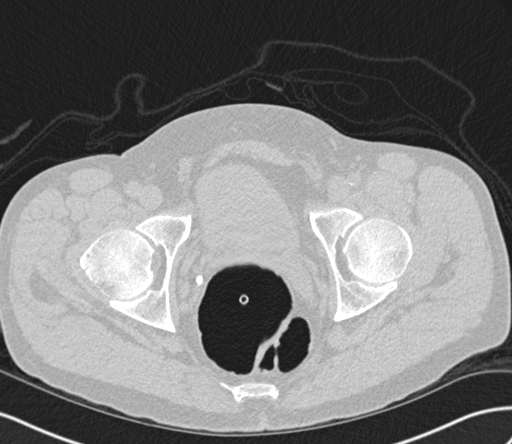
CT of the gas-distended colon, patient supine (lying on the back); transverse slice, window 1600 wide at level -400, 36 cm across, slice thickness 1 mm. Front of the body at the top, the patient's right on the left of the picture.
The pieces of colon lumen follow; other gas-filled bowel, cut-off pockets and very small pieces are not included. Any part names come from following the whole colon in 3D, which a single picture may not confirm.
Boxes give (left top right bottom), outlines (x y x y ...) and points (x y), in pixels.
Level: about 14 cm below the top of the iliac crests. Colon lumen: 3 pieces.
Rectum, near the midline, at (199 266 290 373): 5.5 cm wide, gas-filled, no fluid. Rectum near the sigmoid colon, near the midline, at (260 346 274 369): 0.8 cm wide, gas only. Upper rectum or lowest sigmoid colon, near the midline, at (277 318 309 371): 1.9 cm wide, filled with gas.